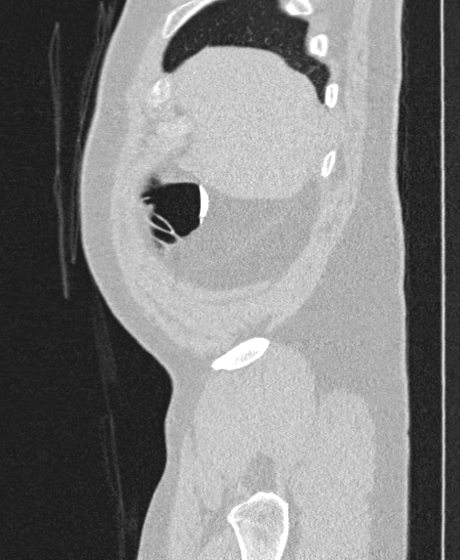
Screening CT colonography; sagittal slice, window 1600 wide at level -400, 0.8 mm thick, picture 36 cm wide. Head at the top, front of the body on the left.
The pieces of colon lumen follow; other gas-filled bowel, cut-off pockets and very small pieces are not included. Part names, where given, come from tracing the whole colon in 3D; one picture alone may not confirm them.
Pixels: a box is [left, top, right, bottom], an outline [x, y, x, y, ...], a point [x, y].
The fluid lies against the posterior wall of the bowel, so the patient is supine.
The plane lies 12 cm right of the midline. The open lumen of the colon shows in 3 places.
| Part | Place | Width | Content |
| --- | --- | --- | --- |
| ascending colon | outline [176, 183, 200, 185, 207, 195, 207, 208, 202, 223, 184, 235, 177, 233, 166, 218, 155, 212, 153, 203, 145, 202, 151, 198, 150, 196, 142, 196, 152, 186, 153, 188] | 3.5 cm | about 10% fluid, tagged bright, near 1080 HU, up to 8 mm deep, fluid at [198, 185, 207, 217] |
| ascending colon | [152, 216, 169, 229] | 0.4 cm | filled with gas |
| ascending colon | [154, 229, 174, 242] | 0.7 cm | gas-filled, no fluid |